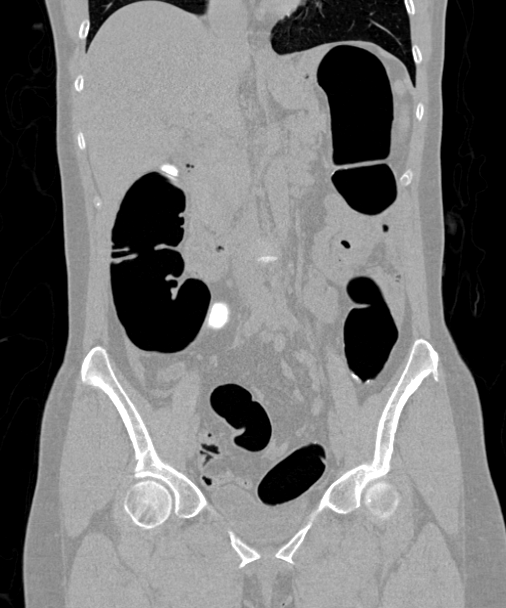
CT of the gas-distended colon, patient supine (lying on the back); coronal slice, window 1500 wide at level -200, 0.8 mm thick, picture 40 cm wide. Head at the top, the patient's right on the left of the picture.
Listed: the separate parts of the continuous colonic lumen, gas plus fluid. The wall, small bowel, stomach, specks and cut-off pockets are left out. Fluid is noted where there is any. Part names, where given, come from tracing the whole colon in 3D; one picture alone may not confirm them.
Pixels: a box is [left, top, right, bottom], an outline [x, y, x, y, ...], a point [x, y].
The open lumen of the colon shows in 7 places.
Ascending colon, on the patient's right, at [111, 172, 209, 352]: 4.6 cm wide. Ascending colon near the cecum, on the patient's right, at [206, 302, 229, 329]: 1.6 cm wide, fluid for the most part. Sigmoid colon, near the midline, at outline [228, 384, 247, 391, 250, 400, 257, 402, 264, 410, 270, 425, 270, 435, 262, 448, 251, 450, 236, 443, 235, 438, 246, 428, 234, 427, 212, 406, 211, 395, 214, 390]: 2.7 cm wide. Sigmoid colon, on the patient's left, at outline [312, 444, 320, 446, 323, 450, 324, 457, 318, 455, 324, 466, 319, 477, 292, 499, 275, 504, 264, 502, 259, 495, 258, 487, 268, 472, 294, 451]: 2.9 cm wide. Descending colon running into the left colic (splenic) flexure, on the patient's left, at [317, 45, 392, 164]: 4.9 cm wide. Descending colon, on the patient's left, at [332, 164, 395, 214]: 3.7 cm wide. Descending colon near the sigmoid colon, on the patient's left, at [344, 277, 397, 381]: 4.0 cm wide, gas, with bright residue at its wall.